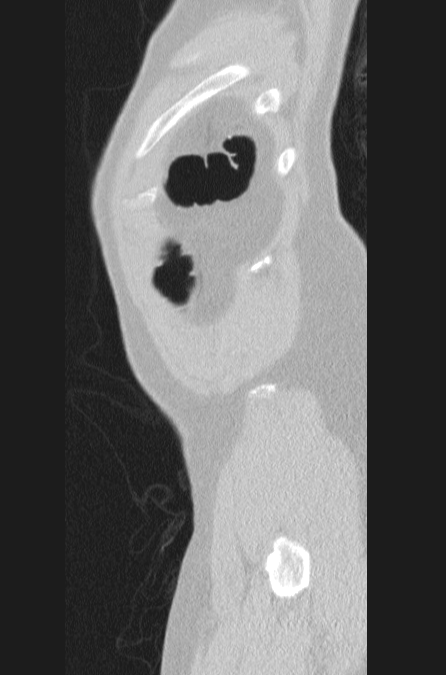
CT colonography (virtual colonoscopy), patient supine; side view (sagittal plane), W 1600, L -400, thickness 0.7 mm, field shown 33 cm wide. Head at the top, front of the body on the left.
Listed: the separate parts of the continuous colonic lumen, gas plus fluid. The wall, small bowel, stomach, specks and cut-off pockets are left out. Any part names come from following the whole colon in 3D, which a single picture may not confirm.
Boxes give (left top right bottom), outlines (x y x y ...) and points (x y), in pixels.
The plane lies 16 cm left of the midline. Colon lumen: 2 pieces.
1. Descending colon: outline (176 245 178 247 178 255 180 257 187 257 191 266 187 275 192 280 189 286 187 285 185 289 187 292 186 297 181 302 176 302 175 300 174 302 169 296 165 295 154 280 156 269 167 261 169 258 168 254); 2.4 cm wide; gas only.
2. Descending colon: outline (236 137 248 139 254 150 252 170 244 190 229 199 177 204 166 190 174 161 184 156 199 156 206 169 208 155 222 154 237 170 239 164 233 158 237 153 224 146 227 140); 3.1 cm wide; no fluid.